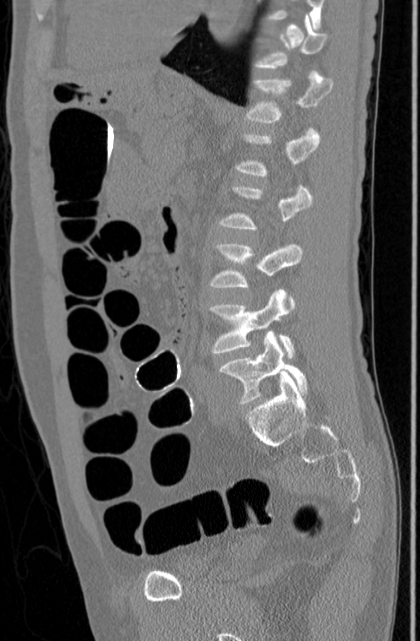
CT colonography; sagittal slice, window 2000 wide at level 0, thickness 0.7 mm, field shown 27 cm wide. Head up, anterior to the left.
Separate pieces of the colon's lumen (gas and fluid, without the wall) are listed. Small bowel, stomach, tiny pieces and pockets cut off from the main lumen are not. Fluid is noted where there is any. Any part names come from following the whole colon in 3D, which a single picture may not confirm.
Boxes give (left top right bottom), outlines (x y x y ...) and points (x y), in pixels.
The fluid lies against the posterior wall of the bowel, so the patient is supine.
The plane lies 2 cm left of the midline. Colon lumen: 8 pieces.
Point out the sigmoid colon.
(86 457 131 499), 2.7 cm wide; (104 503 141 554), 2.1 cm wide; outline (212 490 220 496 227 522 222 531 206 535 197 517 198 539 179 543 159 553 147 552 143 529 150 515), 2.6 cm wide; (151 434 189 484), 2.4 cm wide; (227 479 270 527), 1.5 cm wide.
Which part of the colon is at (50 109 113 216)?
Transverse colon, 4.1 cm wide, 5% of it is fluid, contrast-tagged, about 2520 HU, up to 5 mm deep, fluid at (106 125 113 160).
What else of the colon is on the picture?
Transverse colon, (61 219 94 242), 1.4 cm wide.
Rectum near the sigmoid colon, (295 509 316 530), 1.2 cm wide.